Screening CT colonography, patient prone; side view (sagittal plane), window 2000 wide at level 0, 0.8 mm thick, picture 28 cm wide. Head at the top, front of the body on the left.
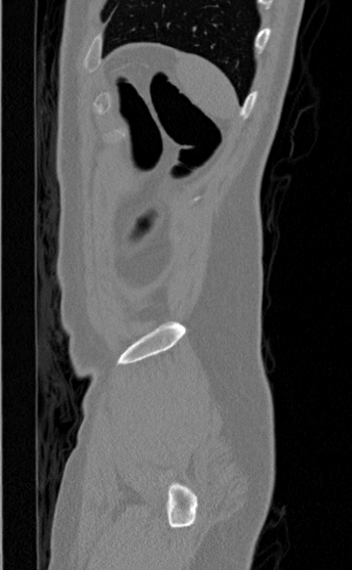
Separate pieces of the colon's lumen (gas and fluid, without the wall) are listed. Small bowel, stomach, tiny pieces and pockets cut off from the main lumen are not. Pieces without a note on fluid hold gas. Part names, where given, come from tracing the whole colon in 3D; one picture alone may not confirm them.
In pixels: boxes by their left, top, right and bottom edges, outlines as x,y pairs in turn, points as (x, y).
The plane lies 13 cm left of the midline. 2 separate pieces of colon lumen.
Colonic loop at outline (121,80,134,88,159,132,161,151,157,161,150,168,144,169,138,166,133,156,130,125,120,111,121,98,118,83): 2.3 cm wide. Colonic loop at outline (159,73,198,108,220,134,220,141,208,158,181,175,173,172,176,166,183,163,179,160,180,151,195,146,177,142,160,121,151,96,151,83): 3.1 cm wide.